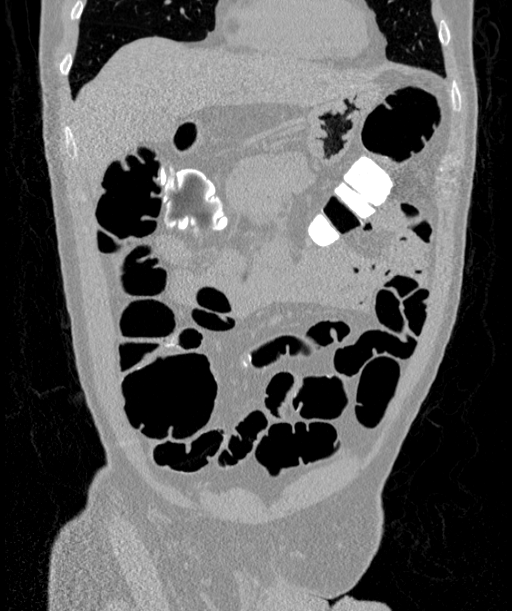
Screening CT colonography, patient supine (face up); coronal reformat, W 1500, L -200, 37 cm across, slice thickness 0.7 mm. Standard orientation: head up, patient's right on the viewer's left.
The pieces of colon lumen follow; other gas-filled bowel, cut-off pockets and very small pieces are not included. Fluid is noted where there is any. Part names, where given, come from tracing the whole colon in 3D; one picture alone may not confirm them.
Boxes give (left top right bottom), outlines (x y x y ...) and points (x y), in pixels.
Colon lumen: 13 pieces.
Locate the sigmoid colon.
Near the midline, outline (282 336 290 336 297 339 301 344 298 350 294 353 290 353 290 346 288 343 286 343 284 346 285 352 280 353 278 351 272 361 259 366 253 364 253 353 261 347 273 342 276 338), 1.2 cm wide; on the patient's left, (256 422 336 474), 2.6 cm wide; on the patient's left, (293 376 346 419), 2.9 cm wide; on the patient's left, (355 357 398 426), 2.6 cm wide.
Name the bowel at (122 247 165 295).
Ascending colon, 2.3 cm wide.
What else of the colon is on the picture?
Right colic (hepatic) flexure running into the ascending colon, on the patient's right, (96 148 160 237), 3.2 cm wide.
Ascending colon, on the patient's right, (98 231 116 252), 1.1 cm wide.
Cecum near the ascending colon, on the patient's right, outline (130 343 157 345 152 350 145 352 137 362 122 370 119 347 120 345 123 346 125 344), 1.4 cm wide.
Upper cecum or lowest ascending colon, on the patient's right, (120 299 174 336), 2.7 cm wide.
Cecum, on the patient's right, (122 353 216 437), 5.0 cm wide.
Transverse colon running into the right colic (hepatic) flexure, on the patient's right, (158 169 227 230), 3.4 cm wide, both gas and fluid.
Transverse colon, on the patient's left, outline (364 156 375 160 393 178 385 204 362 218 355 226 359 228 350 228 343 233 338 230 333 243 312 242 309 229 314 218 332 197 337 198 336 190 345 182 347 171), 3.3 cm wide, fluid fills about 80%, tagged (830 HU), fluid at (335 156 393 220) and (309 211 338 244).
Left colic (splenic) flexure running into the transverse colon, on the patient's left, (362 87 439 160), 3.4 cm wide.